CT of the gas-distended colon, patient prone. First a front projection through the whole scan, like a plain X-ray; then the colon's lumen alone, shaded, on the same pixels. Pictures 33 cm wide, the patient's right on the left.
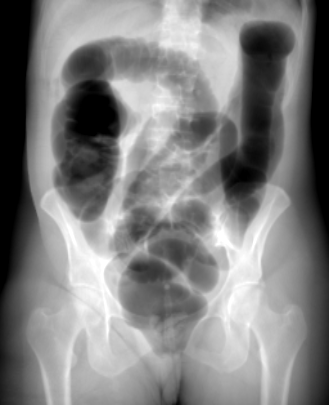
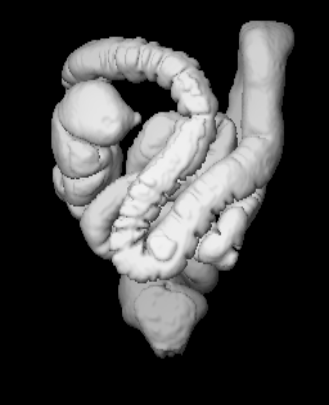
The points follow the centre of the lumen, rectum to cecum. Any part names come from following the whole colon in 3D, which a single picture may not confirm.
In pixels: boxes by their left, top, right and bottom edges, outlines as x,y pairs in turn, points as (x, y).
Rectum: (161, 348) -> (152, 311) -> (151, 282) -> (159, 267).
Rectosigmoid region: (159, 267) -> (191, 266) -> (202, 266).
Sigmoid colon: (202, 266) -> (173, 241) -> (144, 224) -> (140, 193) -> (146, 156) -> (173, 131) -> (206, 123) -> (224, 146) -> (202, 178) -> (166, 185) -> (127, 190) -> (100, 218) -> (112, 247) -> (143, 225) -> (179, 211) -> (206, 230) -> (211, 241) -> (223, 228).
Junction of the sigmoid and descending colon: (223, 228) -> (238, 214) -> (243, 190) -> (242, 177).
Descending colon: (242, 177) -> (244, 138) -> (251, 98) -> (259, 62).
Splenic flexure: (259, 62) -> (264, 38) -> (263, 55).
Transverse colon: (263, 55) -> (262, 95) -> (265, 135) -> (250, 166) -> (220, 185) -> (192, 212) -> (169, 246) -> (139, 262) -> (129, 228) -> (150, 193) -> (175, 163) -> (200, 132) -> (197, 95) -> (174, 67) -> (137, 58) -> (111, 57).
Hepatic flexure: (111, 57) -> (87, 65) -> (82, 81).
Ascending colon: (82, 81) -> (92, 119) -> (91, 159).
Cecum-ascending junction: (91, 159) -> (86, 192) -> (80, 188) -> (80, 154) -> (72, 138).
Cecum: (72, 138) -> (88, 109).
Centerline length 209 cm. Gas 2,590 mL, fluid 70 mL. Most fluid lies in the sigmoid colon (20 mL). The lumen is widest in the rectum (5.2 cm). The splenic flexure is 14 cm and the hepatic flexure 11 cm above the iliac crests. The transverse colon reaches down to 8 cm below the iliac crests. The sigmoid colon loops up to 6 cm above the iliac crests.